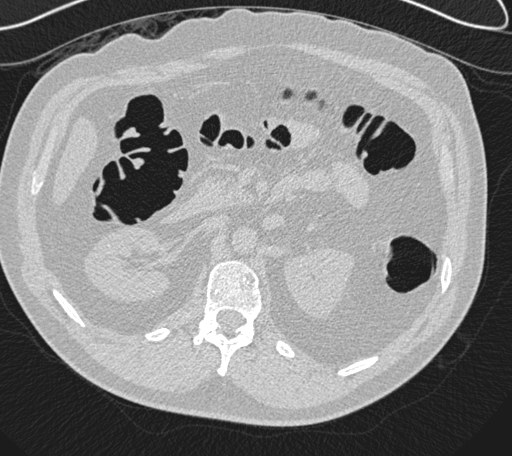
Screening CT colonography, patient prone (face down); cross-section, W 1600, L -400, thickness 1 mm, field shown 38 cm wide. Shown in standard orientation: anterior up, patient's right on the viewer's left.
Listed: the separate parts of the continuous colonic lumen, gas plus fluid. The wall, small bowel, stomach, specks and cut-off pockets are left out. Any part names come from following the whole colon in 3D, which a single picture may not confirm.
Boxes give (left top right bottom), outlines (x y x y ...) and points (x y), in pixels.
The slice lies about 11 cm above the iliac crests. Colon lumen: 4 pieces.
| Part | Side | Place | Width | Content |
| --- | --- | --- | --- | --- |
| transverse colon running into the hepatic flexure | on the patient's right | outline (148 95 160 102 162 120 157 126 165 128 162 134 167 136 175 130 181 138 180 145 166 151 186 151 185 170 177 170 181 183 172 190 174 197 145 219 136 216 136 222 125 223 101 202 99 206 110 218 98 219 93 214 96 198 106 183 104 168 113 161 118 178 123 180 126 174 119 160 124 157 138 170 145 160 129 156 151 150 140 146 123 152 121 141 141 134 135 126 129 126 117 137 115 128 126 116 130 101) | 3.4 cm | no fluid |
| transverse colon | on the patient's left | (344 106 363 126) | 1.0 cm | no fluid |
| transverse colon | on the patient's left | outline (377 116 383 119 370 135 370 141 379 136 386 125 392 122 412 139 414 152 405 165 379 169 373 174 364 166 364 160 368 156 367 150 363 148 358 155 357 149 367 128) | 2.8 cm | no fluid |
| descending colon | on the patient's left | (387 237 436 291) | 3.0 cm | no fluid |